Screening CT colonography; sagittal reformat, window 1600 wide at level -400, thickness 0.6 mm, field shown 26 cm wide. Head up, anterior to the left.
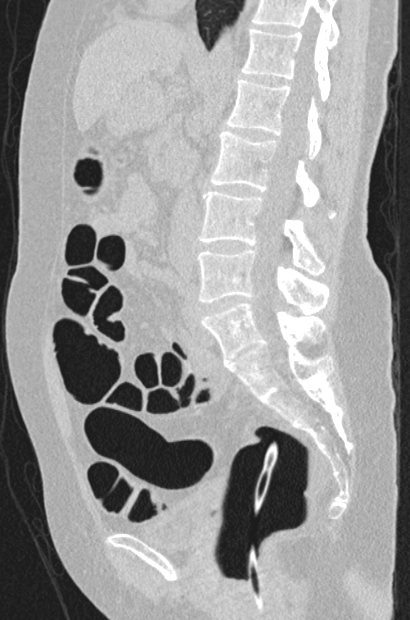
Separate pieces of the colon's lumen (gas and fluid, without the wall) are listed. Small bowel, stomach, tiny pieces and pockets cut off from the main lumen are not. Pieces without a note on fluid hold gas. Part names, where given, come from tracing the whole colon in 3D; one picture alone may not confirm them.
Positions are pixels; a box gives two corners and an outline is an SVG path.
Position: supine, as the fluid layers on the back side.
The plane lies in the midline. The open lumen of the colon shows in 6 places.
| Part | Place | Width | Content |
| --- | --- | --- | --- |
| transverse colon | x1=53 y1=319 x2=119 y2=403 | 3.4 cm | gas |
| hepatic flexure | x1=74 y1=159 x2=101 y2=187 | 1.6 cm | gas |
| sigmoid colon | outline M99 407L133 416L168 443H205L211 451L209 468L196 482L177 488L158 486L136 476L92 446L85 421Z | 2.9 cm | gas |
| sigmoid colon | outline M97 462H106L117 471V476L109 489L110 493L121 479L131 489L118 511L108 510L103 505V498L96 497L93 491L88 478V470Z | 1.6 cm | gas |
| sigmoid colon | outline M143 489H145L148 492L149 500L151 504L155 506L153 507V509L155 510V514L151 515L149 518H145L137 522L136 520L130 519L129 515Z | 1.2 cm | gas |
| rectum | outline M262 427L295 439L305 448L306 463L327 464L331 478L322 486L305 487L302 522L270 532L256 551L251 544L246 555V578L228 577L217 552L232 465L242 448L262 440L256 433Z (less an island that is not lumen, at outline M273 440L277 442L279 447L278 460L273 470L266 499L259 513L255 516L252 506L254 485L261 469L266 448Z) | 2.5 cm | about 5% fluid, untagged (10 HU), up to 16 mm deep, fluid at x1=306 y1=464 x2=331 y2=487 |